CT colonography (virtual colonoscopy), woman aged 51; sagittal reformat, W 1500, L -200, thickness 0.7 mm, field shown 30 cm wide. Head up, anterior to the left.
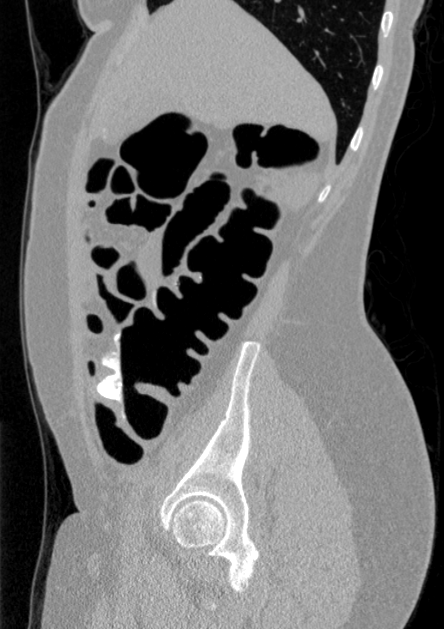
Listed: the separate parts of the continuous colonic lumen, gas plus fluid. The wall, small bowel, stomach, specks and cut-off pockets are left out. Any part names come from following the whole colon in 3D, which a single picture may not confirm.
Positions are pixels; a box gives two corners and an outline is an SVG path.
The fluid lies against the front wall of the bowel, so the patient is prone (face down).
The plane lies 7 cm right of the midline. 3 separate pieces of colon lumen.
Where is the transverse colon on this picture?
x1=120 y1=114 x2=206 y2=197, 4.1 cm wide, filled with gas.
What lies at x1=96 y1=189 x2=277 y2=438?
Stretch from the ascending colon to the cecum, 4.2 cm wide, about 5% fluid, contrast-tagged, about 720 HU, up to 19 mm deep, fluid at x1=96 y1=332 x2=124 y2=403.
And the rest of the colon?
Right colic (hepatic) flexure, x1=233 y1=125 x2=318 y2=167, 2.5 cm wide, gas-filled, no fluid.